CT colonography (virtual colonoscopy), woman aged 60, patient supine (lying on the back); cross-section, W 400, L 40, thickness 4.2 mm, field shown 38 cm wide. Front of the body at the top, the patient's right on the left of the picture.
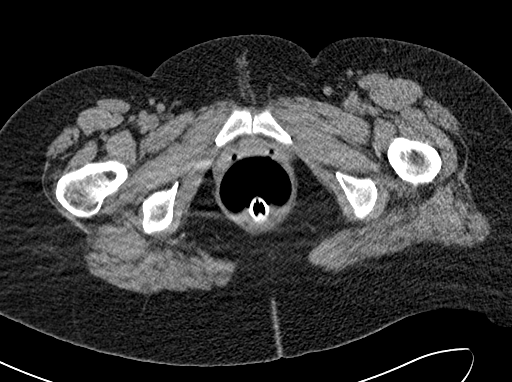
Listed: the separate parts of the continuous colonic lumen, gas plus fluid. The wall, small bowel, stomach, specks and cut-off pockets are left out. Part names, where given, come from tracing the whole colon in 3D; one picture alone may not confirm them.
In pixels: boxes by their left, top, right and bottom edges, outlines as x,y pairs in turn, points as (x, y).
Level: about 18 cm below the top of the iliac crests. The open lumen of the colon shows in one place.
1. Rectum, near the midline: (l=221, t=160, r=288, b=206); 2.6 cm wide; gas only.